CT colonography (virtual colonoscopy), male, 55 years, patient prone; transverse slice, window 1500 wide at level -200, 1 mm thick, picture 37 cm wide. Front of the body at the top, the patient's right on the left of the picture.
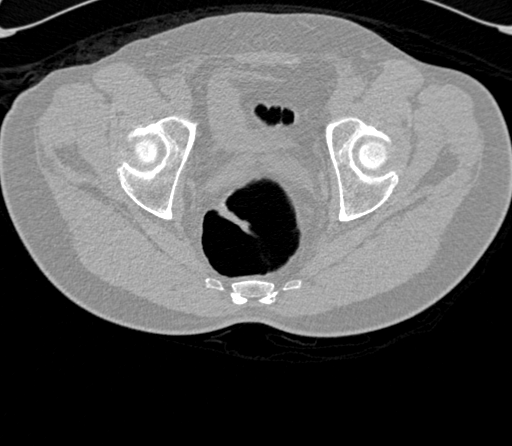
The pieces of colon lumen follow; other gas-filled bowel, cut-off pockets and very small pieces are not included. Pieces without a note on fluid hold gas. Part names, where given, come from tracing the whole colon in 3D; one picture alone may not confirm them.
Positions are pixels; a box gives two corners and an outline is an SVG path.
Level: about 12 cm below the iliac crests. The open lumen of the colon shows in 2 places.
1. Rectum, across the midline: x1=202 y1=182 x2=298 y2=276; 3.4 cm wide.
2. Sigmoid colon, near the midline: outline M259 105L265 107L267 111L272 107L274 109L279 108L280 113H282L286 109L292 112V121L284 123L282 120L283 117L281 116L275 123H269L257 114L255 110Z; 1.0 cm wide.